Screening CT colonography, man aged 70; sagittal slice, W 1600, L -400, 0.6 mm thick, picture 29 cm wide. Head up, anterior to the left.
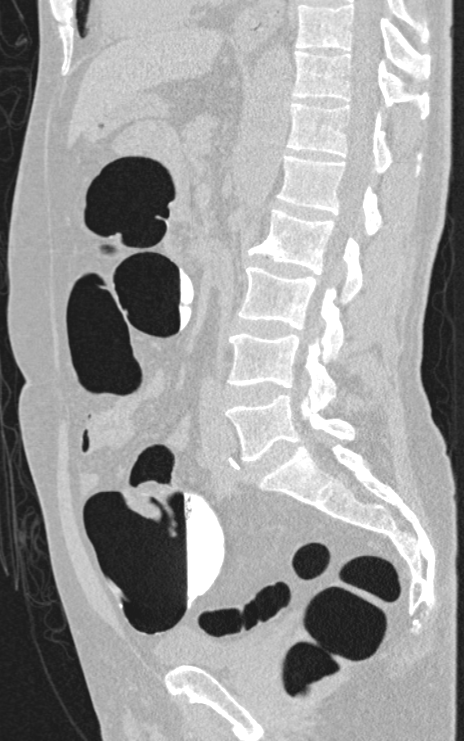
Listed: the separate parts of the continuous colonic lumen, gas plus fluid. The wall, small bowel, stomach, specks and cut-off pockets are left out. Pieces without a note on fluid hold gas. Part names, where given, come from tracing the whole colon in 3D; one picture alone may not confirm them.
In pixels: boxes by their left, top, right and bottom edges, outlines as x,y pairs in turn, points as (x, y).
The fluid lies against the back wall of the bowel, so the patient is supine.
The plane lies 1 cm right of the midline. 8 separate pieces of colon lumen.
1. Colonic loop: (l=67, t=274, r=140, b=393); 3.7 cm wide.
2. Colonic loop: (l=84, t=492, r=223, b=633); 5.0 cm wide; fluid fills about 25%, tagged (870 HU), up to 26 mm deep, fluid at (l=183, t=493, r=223, b=608).
3. Colonic loop: (l=85, t=157, r=173, b=247); 4.3 cm wide.
4. Colonic loop: (l=114, t=252, r=192, b=335); 4.2 cm wide; about 15% fluid, contrast-tagged, about 820 HU, up to 9 mm deep, fluid at (l=178, t=268, r=192, b=329).
5. Colonic loop: outline (277,583,283,583,288,588,287,603,264,621,258,618,255,624,247,630,245,624,242,623,239,631,219,636,212,635,200,626,199,619,204,613,235,609,241,615,245,606,254,601,258,593); 1.6 cm wide.
6. Colonic loop: outline (332,587,380,610,385,622,383,635,373,653,362,659,330,651,329,657,338,668,306,683,304,690,292,695,284,680,288,652,301,642,320,645,305,626,305,618,311,601); 3.8 cm wide.
7. Colonic loop: (l=293, t=543, r=328, b=578); 1.9 cm wide.
8. Colonic loop: (l=340, t=556, r=399, b=601); 2.1 cm wide.